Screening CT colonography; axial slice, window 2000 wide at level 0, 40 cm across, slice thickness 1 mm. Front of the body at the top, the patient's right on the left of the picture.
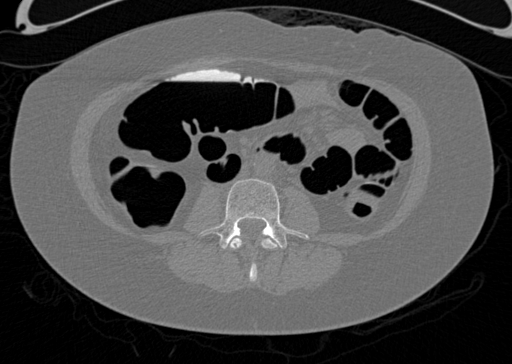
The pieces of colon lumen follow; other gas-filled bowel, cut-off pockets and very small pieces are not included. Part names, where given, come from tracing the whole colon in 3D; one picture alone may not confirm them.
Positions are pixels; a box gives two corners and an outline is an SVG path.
Patient prone (face down): fluid settles along the anterior wall.
The slice lies about 3 cm above the iliac crests. Colon lumen: 6 pieces.
Cecum-ascending junction, on the patient's right, at x1=110 y1=157 x2=128 y2=173: 0.9 cm wide, no fluid. Ascending colon near the cecum, on the patient's right, at x1=111 y1=167 x2=184 y2=226: 3.5 cm wide, gas-filled, no fluid. Transverse colon, on the patient's right, at outline M211 69L273 84L270 120L238 130L220 131L215 125L213 130L204 132L193 117V134L191 125L182 119L180 123L190 145L187 154L175 161L124 143L119 126L128 121L124 113L130 104L168 78Z: 4.3 cm wide, about 10% fluid, tagged bright, near 720 HU, up to 14 mm deep, fluid at x1=166 y1=69 x2=262 y2=86. Transverse colon, on the patient's left, at x1=276 y1=88 x2=293 y2=117: 1.2 cm wide, gas only. Descending colon, on the patient's left, at x1=353 y1=203 x2=370 y2=216: 0.9 cm wide, gas only. Descending colon, on the patient's left, at x1=361 y1=185 x2=383 y2=196: 0.7 cm wide, gas only.